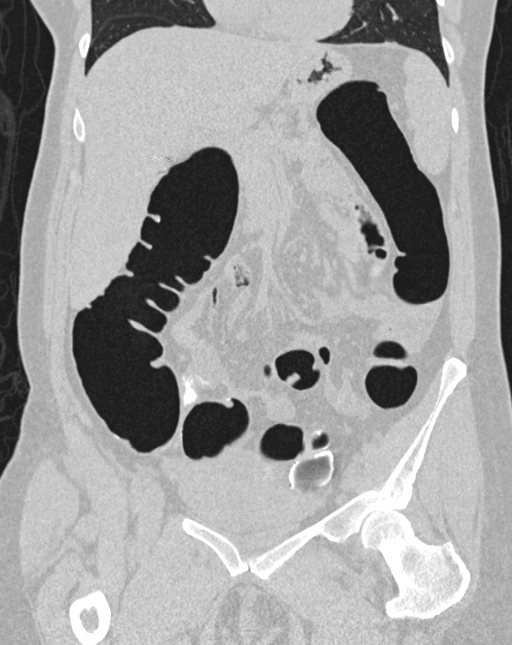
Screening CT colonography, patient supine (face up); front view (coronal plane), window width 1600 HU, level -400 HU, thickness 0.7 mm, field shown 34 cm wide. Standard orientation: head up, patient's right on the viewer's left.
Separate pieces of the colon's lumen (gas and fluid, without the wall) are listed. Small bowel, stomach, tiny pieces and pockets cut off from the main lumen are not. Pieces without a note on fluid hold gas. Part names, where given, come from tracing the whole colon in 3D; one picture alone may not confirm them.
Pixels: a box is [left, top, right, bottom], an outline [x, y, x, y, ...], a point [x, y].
The open lumen of the colon shows in 8 places.
Stretch from the right colic (hepatic) flexure to the cecum-ascending junction, on the patient's right, at outline [207, 148, 230, 157, 237, 181, 235, 215, 219, 254, 202, 256, 209, 264, 199, 279, 187, 282, 175, 274, 181, 290, 157, 283, 176, 294, 172, 309, 144, 299, 165, 317, 159, 331, 127, 318, 161, 346, 149, 364, 171, 371, 178, 395, 173, 433, 150, 451, 138, 451, 109, 428, 86, 392, 73, 351, 74, 323, 116, 277, 134, 275, 127, 268, 130, 253, 138, 243, 148, 250, 153, 246, 141, 238, 143, 223, 146, 217, 161, 221, 158, 213, 148, 212, 153, 191, 172, 167]: 5.3 cm wide. Cecum, on the patient's right, at [183, 399, 247, 458]: 3.1 cm wide. Sigmoid colon, near the midline, at [262, 424, 301, 459]: 2.3 cm wide. Sigmoid colon, on the patient's left, at [276, 351, 318, 388]: 1.5 cm wide. Sigmoid colon, on the patient's left, at [289, 452, 332, 489]: 1.7 cm wide, both gas and fluid. Descending colon running into the left colic (splenic) flexure, on the patient's left, at outline [353, 82, 375, 83, 375, 89, 383, 92, 388, 112, 415, 166, 433, 186, 438, 199, 448, 270, 443, 292, 426, 302, 410, 302, 395, 290, 394, 275, 399, 270, 395, 261, 407, 253, 398, 248, 384, 211, 367, 184, 343, 151, 324, 134, 317, 118, 324, 98, 341, 85]: 4.5 cm wide. Junction of the sigmoid and descending colon, on the patient's left, at [366, 366, 416, 407]: 2.6 cm wide. Junction of the sigmoid and descending colon, on the patient's left, at [375, 342, 404, 357]: 1.0 cm wide.